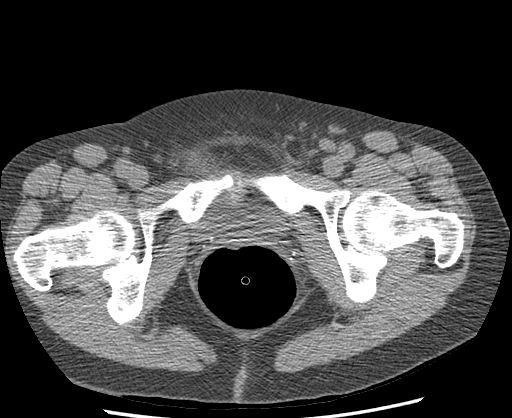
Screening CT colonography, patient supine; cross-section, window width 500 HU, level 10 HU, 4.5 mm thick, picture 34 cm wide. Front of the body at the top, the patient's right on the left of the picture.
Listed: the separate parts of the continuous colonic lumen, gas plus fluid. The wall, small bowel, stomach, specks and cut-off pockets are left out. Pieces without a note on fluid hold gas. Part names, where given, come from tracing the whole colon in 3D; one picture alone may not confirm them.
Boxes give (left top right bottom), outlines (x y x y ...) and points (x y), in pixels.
The slice lies about 16 cm below the top of the iliac crests. One piece of colon lumen.
1. Rectum, near the midline: (199 247 294 326); 5.1 cm wide.